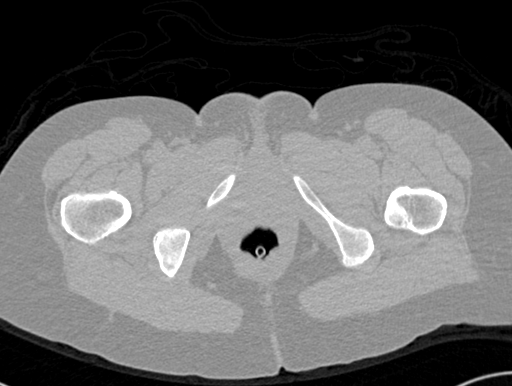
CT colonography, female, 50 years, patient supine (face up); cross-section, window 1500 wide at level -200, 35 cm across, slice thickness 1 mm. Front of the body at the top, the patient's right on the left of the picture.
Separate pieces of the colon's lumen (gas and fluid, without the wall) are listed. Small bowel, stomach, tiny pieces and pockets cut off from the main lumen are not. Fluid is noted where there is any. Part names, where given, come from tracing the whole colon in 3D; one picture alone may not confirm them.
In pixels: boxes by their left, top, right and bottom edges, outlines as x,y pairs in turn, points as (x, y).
Height: about 18 cm below the top of the iliac crests. One piece of colon lumen.
1. Rectum, near the midline: outline (257,229,263,231,269,230,272,232,276,238,276,244,271,247,266,254,266,249,264,246,258,244,254,249,255,256,248,250,243,249,241,246,244,239); 1.1 cm wide.